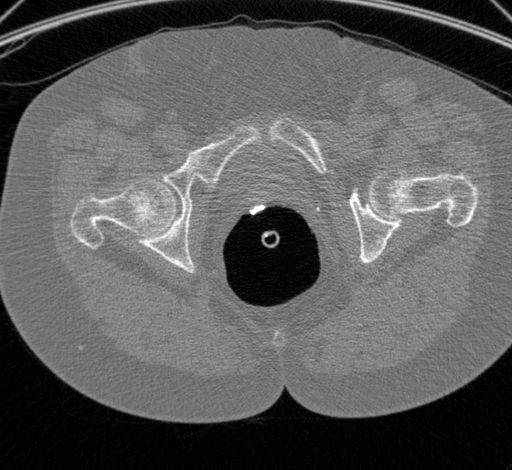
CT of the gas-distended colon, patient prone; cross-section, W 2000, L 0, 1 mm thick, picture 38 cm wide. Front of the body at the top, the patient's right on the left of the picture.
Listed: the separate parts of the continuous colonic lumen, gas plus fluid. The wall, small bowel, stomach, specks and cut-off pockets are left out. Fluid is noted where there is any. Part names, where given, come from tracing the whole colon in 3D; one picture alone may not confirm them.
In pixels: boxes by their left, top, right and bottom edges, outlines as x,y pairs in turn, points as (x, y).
Level: about 14 cm below the top of the iliac crests. One piece of colon lumen.
Rectum, near the midline, at (l=223, t=205, r=319, b=305) (without the non-lumen island at outline (273,227,275,227,279,234,282,236,279,244,275,249,268,249,261,244,259,240,259,235,263,230,271,229)): 4.2 cm wide, a little fluid, contrast-tagged, about 1420 HU, up to 8 mm deep, fluid at (l=246, t=205, r=265, b=215).